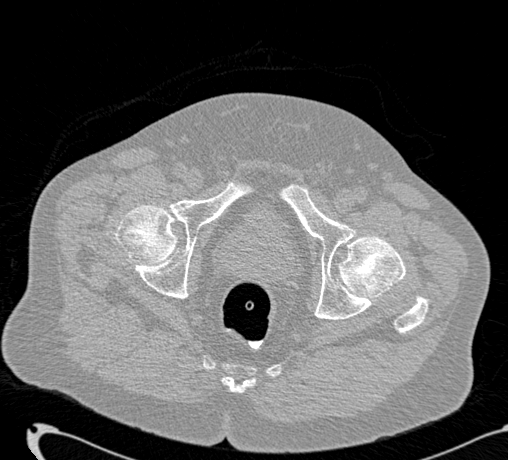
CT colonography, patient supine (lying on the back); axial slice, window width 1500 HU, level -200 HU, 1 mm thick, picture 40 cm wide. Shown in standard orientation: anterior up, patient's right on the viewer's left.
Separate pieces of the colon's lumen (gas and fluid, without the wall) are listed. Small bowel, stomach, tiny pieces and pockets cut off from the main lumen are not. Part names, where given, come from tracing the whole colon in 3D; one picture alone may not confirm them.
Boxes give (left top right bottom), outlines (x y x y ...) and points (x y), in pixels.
Height: about 13 cm below the top of the iliac crests. One piece of colon lumen.
Rectum, near the midline, at (223 283 269 348): 3.4 cm wide, fluid fills about 5%, tagged (1030 HU), up to 9 mm deep, fluid at (247 338 262 348).
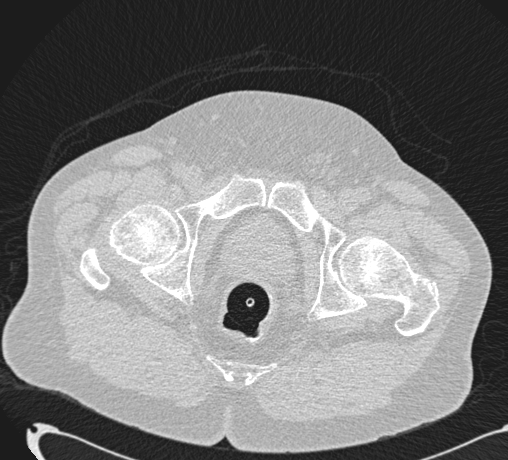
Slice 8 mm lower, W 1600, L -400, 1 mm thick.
One piece of colon lumen.
Rectum, near the midline, at outline (244 283 251 283 260 287 265 292 268 300 267 311 257 323 254 331 256 334 254 336 257 337 255 341 248 340 248 335 243 331 227 327 223 323 225 315 229 311 227 304 231 292): 3.1 cm wide, a little fluid, contrast-tagged, about 400 HU, up to 5 mm deep, fluid at (248 336 257 341).
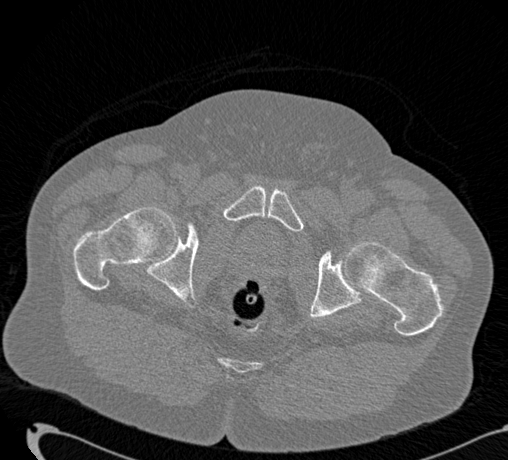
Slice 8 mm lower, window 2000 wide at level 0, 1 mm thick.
The open lumen of the colon shows in one place.
Rectum, near the midline, at outline (248 281 255 282 258 289 256 293 252 291 246 293 244 297 244 302 248 305 254 305 257 301 258 295 260 295 263 303 263 306 259 314 251 318 241 317 234 309 235 297 237 293 240 291 246 291 248 289): 1.1 cm wide, gas only.